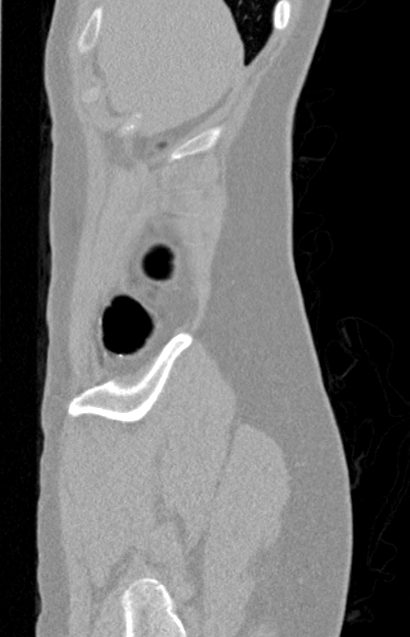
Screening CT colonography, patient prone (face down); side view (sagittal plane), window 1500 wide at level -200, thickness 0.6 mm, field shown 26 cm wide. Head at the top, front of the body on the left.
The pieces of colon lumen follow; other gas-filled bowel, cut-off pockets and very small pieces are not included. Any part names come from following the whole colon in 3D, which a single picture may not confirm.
Boxes give (left top right bottom), outlines (x y x y ...) and points (x y), in pixels.
The plane lies 12 cm right of the midline. Colon lumen: 2 pieces.
1. Cecum near the ascending colon: (99 296 152 352); 2.9 cm wide; almost all gas.
2. Ascending colon: (144 247 171 279); 1.5 cm wide; gas-filled, no fluid.